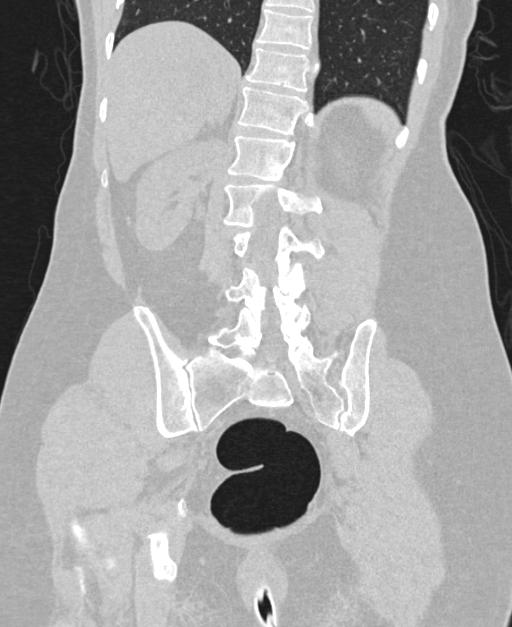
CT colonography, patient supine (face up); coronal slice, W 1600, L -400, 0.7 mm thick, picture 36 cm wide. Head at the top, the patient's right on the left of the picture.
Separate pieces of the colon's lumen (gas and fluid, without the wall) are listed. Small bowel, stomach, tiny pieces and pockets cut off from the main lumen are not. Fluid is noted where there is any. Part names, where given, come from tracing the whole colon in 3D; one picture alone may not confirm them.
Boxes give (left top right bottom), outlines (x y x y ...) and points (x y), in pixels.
The open lumen of the colon shows in one place.
1. Rectum near the sigmoid colon, across the midline: (211 418 319 532); 4.3 cm wide.